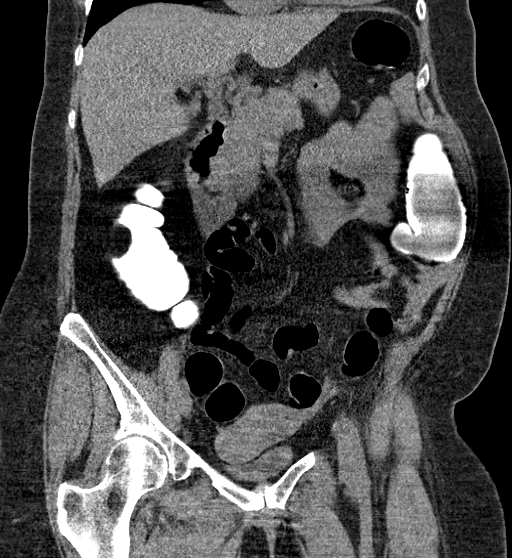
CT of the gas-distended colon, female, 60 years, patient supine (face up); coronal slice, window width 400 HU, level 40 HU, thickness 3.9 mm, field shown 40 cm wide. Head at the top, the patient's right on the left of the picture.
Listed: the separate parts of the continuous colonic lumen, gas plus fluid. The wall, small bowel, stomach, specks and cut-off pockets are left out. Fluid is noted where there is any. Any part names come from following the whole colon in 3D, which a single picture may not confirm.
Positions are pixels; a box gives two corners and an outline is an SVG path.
Colon lumen: 7 pieces.
1. Ascending colon near the cecum, on the patient's right: outline M143 185L151 186L162 197L158 206H145L161 215L162 222L154 227L184 273L185 292L178 303L188 302L193 316L183 325L173 315L178 303L163 309L150 306L134 293L111 258L114 227L120 223L125 208L138 203L136 191Z; 4.2 cm wide; fluid-filled, almost no gas, tagged (1010 HU).
2. Sigmoid colon, on the patient's right: x1=186 y1=353 x2=220 y2=394; 2.6 cm wide.
3. Sigmoid colon, near the midline: x1=207 y1=385 x2=243 y2=420; 2.4 cm wide.
4. Sigmoid colon, on the patient's left: x1=292 y1=376 x2=319 y2=404; 1.7 cm wide.
5. Junction of the sigmoid and descending colon, on the patient's left: x1=345 y1=334 x2=376 y2=372; 2.3 cm wide.
6. Left colic (splenic) flexure, on the patient's left: x1=354 y1=22 x2=408 y2=65; 2.8 cm wide.
7. Transverse colon, on the patient's left: outline M423 135L438 139L465 217L463 240L455 256L434 264L398 251L390 236L398 224L415 225L407 211L408 170L415 144Z; 4.2 cm wide; filled with fluid, tagged bright, near 460 HU.